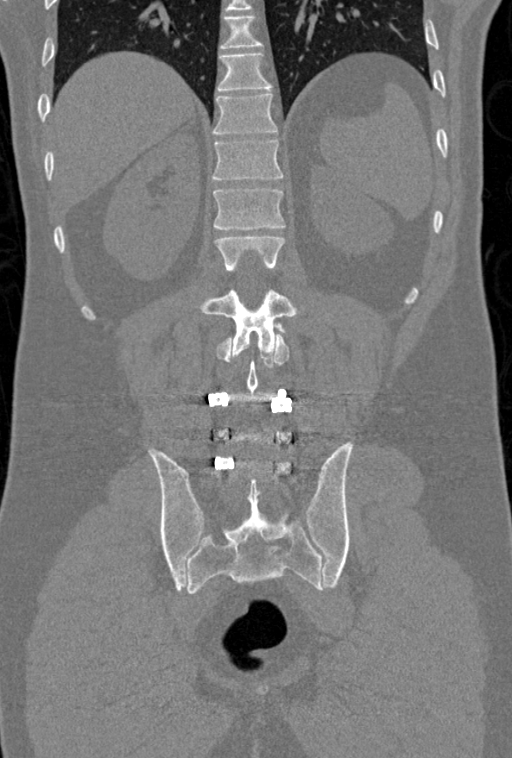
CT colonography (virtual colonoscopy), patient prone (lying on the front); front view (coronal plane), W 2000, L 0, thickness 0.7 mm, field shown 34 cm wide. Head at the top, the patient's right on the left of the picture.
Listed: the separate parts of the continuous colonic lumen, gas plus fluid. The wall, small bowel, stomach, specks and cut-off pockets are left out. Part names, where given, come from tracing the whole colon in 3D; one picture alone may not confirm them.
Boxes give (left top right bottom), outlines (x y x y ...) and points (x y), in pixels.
Colon lumen: one piece.
1. Rectum, near the midline: outline (256 601 269 602 278 609 284 620 285 633 278 643 268 648 249 650 247 656 257 659 259 663 256 667 241 668 234 663 233 656 223 641 234 622 242 618); 2.8 cm wide; gas only.